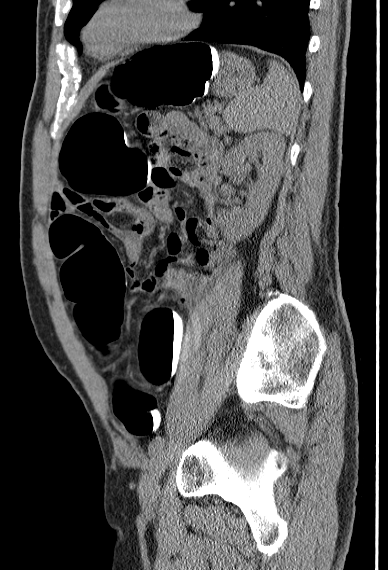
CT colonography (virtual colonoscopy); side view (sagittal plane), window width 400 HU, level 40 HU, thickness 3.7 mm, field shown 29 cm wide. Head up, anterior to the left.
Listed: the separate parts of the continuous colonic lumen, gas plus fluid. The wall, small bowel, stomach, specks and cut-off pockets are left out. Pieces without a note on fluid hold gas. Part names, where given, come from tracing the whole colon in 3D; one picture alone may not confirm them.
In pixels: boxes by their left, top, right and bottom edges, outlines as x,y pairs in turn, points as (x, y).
The fluid lies against the back wall of the bowel, so the patient is supine (lying on the back).
The plane lies 6 cm left of the midline. 5 separate pieces of colon lumen.
Sigmoid colon at outline (65,216,95,227,114,250,122,268,120,321,116,335,104,342,95,342,84,332,75,315,82,301,70,299,63,286,63,265,88,245,87,240,82,240,64,255,55,253,51,227): 4.2 cm wide. Transverse colon at (l=60, t=113, r=151, b=194): 4.9 cm wide, under 5% fluid, tagged (520 HU), up to 4 mm deep, fluid at (l=146, t=163, r=151, b=179). Splenic flexure running into the transverse colon at (l=114, t=43, r=217, b=105): 4.3 cm wide, about 5% fluid, tagged (770 HU), up to 7 mm deep, fluid at (l=209, t=48, r=217, b=78) and (l=204, t=81, r=208, b=91). Sigmoid colon at (l=115, t=390, r=159, b=433): 2.0 cm wide, about 10% fluid, tagged bright, near 870 HU, up to 8 mm deep, fluid at (l=149, t=412, r=159, b=430). Sigmoid colon at (l=140, t=309, r=181, b=380): 2.9 cm wide, fluid fills about 20%, tagged (1040 HU), up to 10 mm deep, fluid at (l=169, t=312, r=181, b=375).